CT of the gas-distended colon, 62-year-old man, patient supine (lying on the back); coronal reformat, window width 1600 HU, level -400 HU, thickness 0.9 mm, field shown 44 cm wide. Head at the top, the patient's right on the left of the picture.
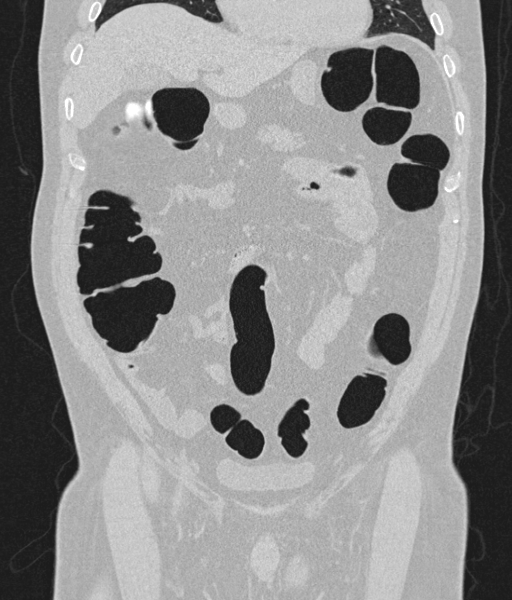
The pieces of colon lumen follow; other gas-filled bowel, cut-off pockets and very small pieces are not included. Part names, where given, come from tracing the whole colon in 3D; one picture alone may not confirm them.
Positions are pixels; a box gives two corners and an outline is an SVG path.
12 separate pieces of colon lumen.
1. Ascending colon near the cecum, on the patient's right: outline M99 191L130 201L129 207L139 216L134 224L141 231L126 240L150 238L154 243L152 253L157 252L161 262L155 272L84 293L80 292L77 275L81 266L79 247L91 249L94 245L91 241L80 242L82 230L94 226L85 225L86 212L110 208L89 204L91 196Z; 4.0 cm wide; filled with gas.
2. Cecum, on the patient's right: outline M155 278L172 285L174 296L169 310L155 315L151 331L133 349L120 351L109 346V341L94 327L84 301L98 293H110L121 287L132 288Z; 4.9 cm wide; filled with gas.
3. Ascending colon near the right colic (hepatic) flexure, on the patient's right: x1=152 y1=89 x2=208 y2=149; 4.2 cm wide; gas, with bright residue at its wall.
4. Sigmoid colon, near the midline: outline M223 404L238 413V422L246 420L256 430L260 431L263 444L257 456H243L237 449L231 447L226 438L233 429L232 426L223 432L215 429L212 424L211 413L215 407Z; 2.4 cm wide; gas only.
5. Sigmoid colon, near the midline: x1=230 y1=266 x2=273 y2=393; 3.4 cm wide; gas-filled, no fluid.
6. Sigmoid colon, on the patient's left: x1=279 y1=400 x2=309 y2=456; 2.0 cm wide; gas-filled, no fluid.
7. Splenic flexure running into the transverse colon, on the patient's left: x1=321 y1=48 x2=372 y2=111; 3.8 cm wide; gas only.
8. Sigmoid colon, on the patient's left: x1=338 y1=374 x2=385 y2=427; 3.1 cm wide; gas only.
9. Descending colon, on the patient's left: x1=363 y1=107 x2=410 y2=144; 2.9 cm wide; filled with gas.
10. Junction of the sigmoid and descending colon, on the patient's left: x1=373 y1=314 x2=410 y2=363; 3.0 cm wide; gas only.
11. Descending colon running into the splenic flexure, on the patient's left: x1=375 y1=47 x2=418 y2=108; 3.6 cm wide; gas-filled, no fluid.
12. Descending colon, on the patient's left: x1=388 y1=134 x2=448 y2=210; 3.9 cm wide; filled with gas.